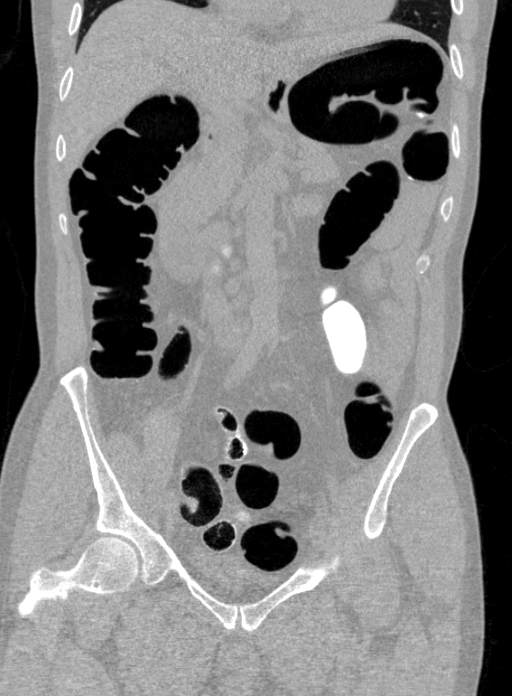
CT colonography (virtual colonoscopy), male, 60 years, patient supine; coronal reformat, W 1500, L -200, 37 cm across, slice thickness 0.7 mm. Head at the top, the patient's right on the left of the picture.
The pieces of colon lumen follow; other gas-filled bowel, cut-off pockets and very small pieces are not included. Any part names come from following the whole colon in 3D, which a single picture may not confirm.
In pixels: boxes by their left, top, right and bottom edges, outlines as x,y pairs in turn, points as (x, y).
10 separate pieces of colon lumen.
1. Colon, on the patient's right: outline (160,96,192,105,197,137,188,148,182,142,175,148,180,156,174,167,162,164,167,175,157,178,160,185,152,193,131,186,143,196,140,202,116,196,133,210,147,206,156,222,153,233,138,234,150,238,151,246,134,260,150,271,138,302,149,308,151,318,141,326,155,333,156,343,134,352,150,357,146,373,102,376,91,356,105,349,93,329,106,320,96,318,93,307,114,289,90,282,87,264,93,260,84,253,80,225,89,210,73,212,70,180,77,169,96,180,83,166,88,154,99,154,99,141,115,129,140,138,125,121,138,105); 4.0 cm wide; gas-filled, no fluid.
2. Colon, near the midline: (l=236, t=465, r=277, b=508); 2.7 cm wide; gas-filled, no fluid.
3. Colon, near the midline: (l=241, t=523, r=296, b=570); 2.6 cm wide; gas only.
4. Colon, near the midline: (l=245, t=411, r=299, b=458); 2.2 cm wide; no fluid.
5. Colon, on the patient's left: outline (391,40,426,44,438,56,442,67,434,91,437,102,431,112,416,106,428,102,420,96,408,97,410,88,405,85,401,88,401,99,394,103,379,100,375,89,357,95,343,92,329,98,330,115,346,103,359,101,375,107,379,122,385,114,393,116,395,128,383,137,375,136,365,142,331,142,312,138,296,127,291,118,289,94,302,78,326,64,378,49,382,45,376,44); 3.3 cm wide; filled with gas.
6. Colon, on the patient's left: outline (382,161,390,163,398,179,396,197,390,208,357,249,344,256,348,262,342,268,322,265,320,229,326,223,332,200,341,190,351,191,347,184,358,173,370,177,372,173,367,167); 3.5 cm wide; gas only.
7. Colon, on the patient's left: (l=321, t=288, r=365, b=373); 2.7 cm wide; filled with fluid, tagged bright, near 1040 HU.
8. Colon, on the patient's left: (l=345, t=401, r=391, b=458); 2.8 cm wide; no fluid.
9. Colon, on the patient's left: (l=357, t=383, r=378, b=395); 0.9 cm wide; no fluid.
10. Colon, on the patient's left: (l=403, t=132, r=447, b=179); 3.1 cm wide; no fluid.